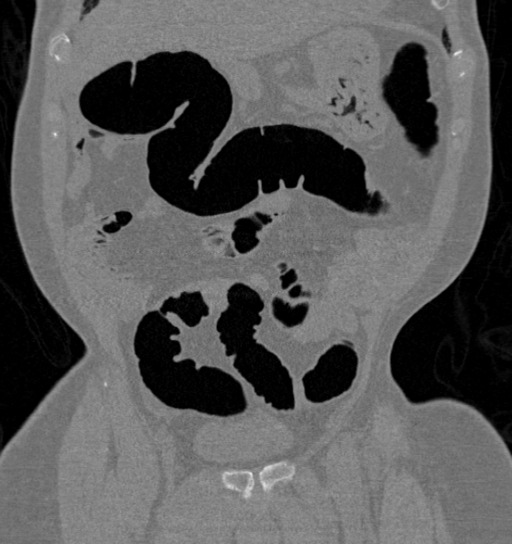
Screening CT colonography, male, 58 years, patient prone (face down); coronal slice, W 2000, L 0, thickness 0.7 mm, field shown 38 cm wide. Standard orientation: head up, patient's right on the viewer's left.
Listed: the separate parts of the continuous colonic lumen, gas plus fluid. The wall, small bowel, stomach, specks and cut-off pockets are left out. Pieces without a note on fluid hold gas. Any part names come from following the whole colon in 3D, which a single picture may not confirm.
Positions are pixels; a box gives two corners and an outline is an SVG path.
6 separate pieces of colon lumen.
Transverse colon running into the right colic (hepatic) flexure, across the midline, at outline M185 51L206 60L231 96L224 126L187 177L194 190L239 132L258 127L263 136L265 126L292 125L321 131L360 157L366 193L372 198L376 192L380 202L375 212L349 210L305 189L303 174L293 187L279 178L278 188L269 192L258 178L254 198L214 214L186 211L160 196L149 177V142L175 128L190 102L177 105L157 128L118 133L92 123L80 97L91 80L118 64L131 63L132 87L139 61Z: 4.1 cm wide. Sigmoid colon, on the patient's right, at outline M151 312H157L178 330L168 337L179 344L172 361L190 359L196 370L216 368L229 375L240 385L245 404L241 411L220 415L175 407L147 386L134 343L140 322Z: 3.3 cm wide. Sigmoid colon, on the patient's right, at outline M184 292L186 294L198 292L202 302L207 307V314L201 315L197 323L192 326L188 325L177 313L172 311H166L163 313L160 310L165 301L169 298L179 299Z: 2.0 cm wide. Sigmoid colon, near the midline, at outline M238 283L254 291L263 304L257 313L259 323L251 327L254 330L251 337L276 356L286 369L291 381L292 407L278 408L270 401L266 402L265 396L257 394L253 384L234 365L237 354L226 352L217 325L230 305L229 290Z: 2.7 cm wide. Junction of the sigmoid and descending colon, on the patient's left, at x1=303 y1=345 x2=356 y2=401: 2.8 cm wide. Transverse colon near the left colic (splenic) flexure, on the patient's left, at outline M412 43L424 51L429 93L425 101L435 109L433 123L436 140L426 151L420 150L418 144L410 140L407 129L384 96V84L392 72L396 55Z: 3.2 cm wide.